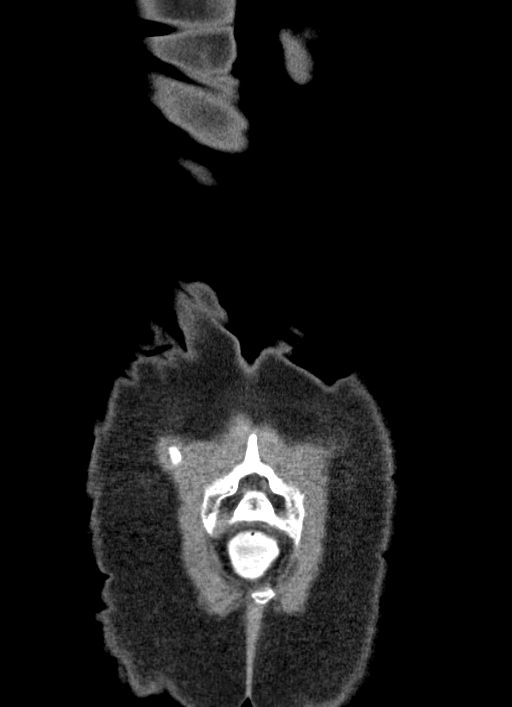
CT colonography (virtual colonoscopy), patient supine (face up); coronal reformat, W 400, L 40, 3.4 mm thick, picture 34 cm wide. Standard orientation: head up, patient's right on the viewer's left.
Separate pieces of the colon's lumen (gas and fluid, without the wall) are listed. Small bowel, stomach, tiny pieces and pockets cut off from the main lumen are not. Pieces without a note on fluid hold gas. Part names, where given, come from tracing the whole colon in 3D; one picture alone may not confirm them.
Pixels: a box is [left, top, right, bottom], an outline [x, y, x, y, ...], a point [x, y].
Colon lumen: one piece.
| Part | Side | Place | Width | Content |
| --- | --- | --- | --- | --- |
| rectum near the sigmoid colon | near the midline | [229, 530, 277, 577] | 3.0 cm | filled with fluid, contrast-tagged, about 590 HU |